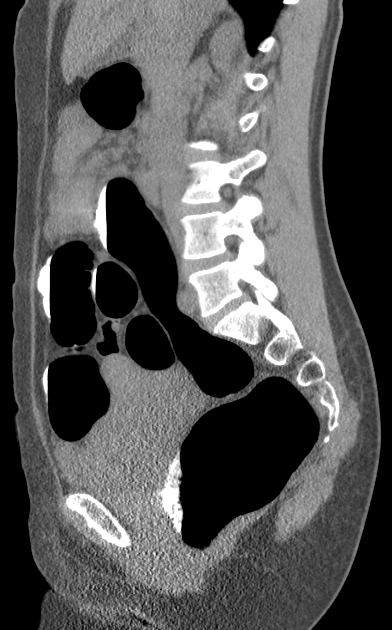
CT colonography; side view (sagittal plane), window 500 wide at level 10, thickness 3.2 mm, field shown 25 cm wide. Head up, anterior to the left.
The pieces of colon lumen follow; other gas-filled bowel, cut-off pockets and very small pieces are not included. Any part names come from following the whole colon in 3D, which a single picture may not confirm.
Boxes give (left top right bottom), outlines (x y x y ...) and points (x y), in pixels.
Position: prone, as the fluid layers on the front side.
The plane lies 2 cm right of the midline. 7 separate pieces of colon lumen.
1. Transverse colon: (38 244 94 345); 2.9 cm wide; 15% of it is fluid, tagged bright, near 680 HU, up to 10 mm deep, fluid at (38 256 53 318).
2. Transverse colon: (43 359 107 439); 3.6 cm wide; about 5% fluid, contrast-tagged, about 510 HU, up to 4 mm deep, fluid at (43 367 49 394).
3. Transverse colon: (82 65 141 127); 2.9 cm wide; filled with gas.
4. Sigmoid colon: (93 263 135 316); 2.5 cm wide; fluid fills about 5%, tagged bright, near 490 HU, up to 3 mm deep, fluid at (93 273 97 288).
5. Sigmoid colon: outline (115 181 131 184 162 234 174 269 173 304 177 312 200 331 228 342 247 357 251 373 238 389 223 395 203 389 177 353 168 327 149 304 137 271 104 247 96 223 97 209 103 187); 3.5 cm wide; fluid fills about 5%, tagged bright, near 580 HU, up to 8 mm deep, fluid at (96 186 108 247).
6. Sigmoid colon: (127 316 172 368); 2.4 cm wide; gas-filled, no fluid.
7. Rectum: outline (271 378 284 381 312 413 317 427 314 441 270 500 235 514 205 542 180 539 164 493 170 447 184 443 209 412 244 400); 6.7 cm wide; 10% of it is fluid, contrast-tagged, about 310 HU, up to 13 mm deep, fluid at (164 443 183 539).